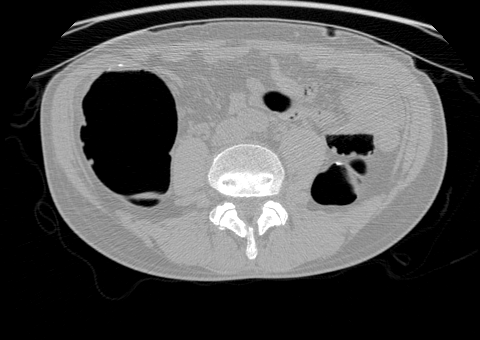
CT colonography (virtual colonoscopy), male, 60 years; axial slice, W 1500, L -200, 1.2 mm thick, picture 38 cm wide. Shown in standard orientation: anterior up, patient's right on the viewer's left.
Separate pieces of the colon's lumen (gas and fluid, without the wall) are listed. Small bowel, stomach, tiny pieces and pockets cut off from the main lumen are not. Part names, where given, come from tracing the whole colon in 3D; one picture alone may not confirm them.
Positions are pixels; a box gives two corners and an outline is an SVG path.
Position: prone (lying on the front), as the fluid layers on the anterior side.
Level: at the iliac crests. The open lumen of the colon shows in 5 places.
1. Cecum near the ascending colon, on the patient's right: x1=81 y1=61 x2=176 y2=194; 7.0 cm wide; a little fluid, untagged (40 HU), up to 9 mm deep, fluid at x1=101 y1=61 x2=140 y2=72.
2. Ascending colon, on the patient's right: x1=132 y1=200 x2=156 y2=205; 0.4 cm wide; gas only.
3. Sigmoid colon, near the midline: x1=264 y1=92 x2=289 y2=111; 1.4 cm wide; gas-filled, no fluid.
4. Descending colon, on the patient's left: x1=311 y1=164 x2=355 y2=204; 2.5 cm wide; gas-filled, no fluid.
5. Junction of the sigmoid and descending colon, on the patient's left: x1=351 y1=161 x2=364 y2=172; 0.8 cm wide; gas only.